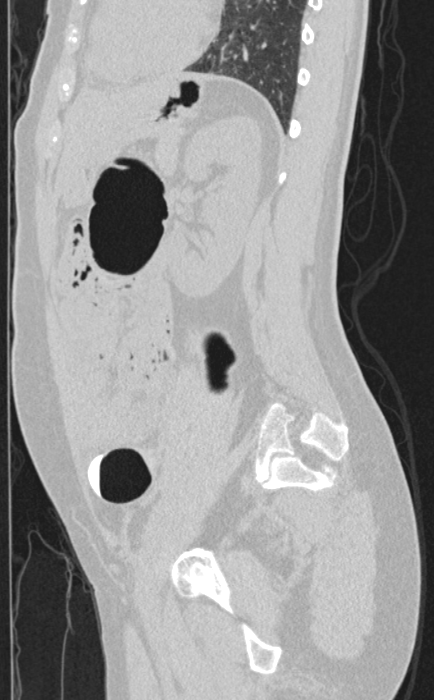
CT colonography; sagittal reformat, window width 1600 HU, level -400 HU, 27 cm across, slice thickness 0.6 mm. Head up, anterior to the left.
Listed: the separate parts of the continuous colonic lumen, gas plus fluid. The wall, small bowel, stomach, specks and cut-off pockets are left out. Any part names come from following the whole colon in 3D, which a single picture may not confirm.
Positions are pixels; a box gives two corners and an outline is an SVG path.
Patient prone: fluid settles along the anterior wall.
The plane lies 5 cm left of the midline. Colon lumen: 3 pieces.
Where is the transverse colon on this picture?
x1=90 y1=159 x2=167 y2=274, 4.5 cm wide, gas only.
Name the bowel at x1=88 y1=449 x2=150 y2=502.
Sigmoid colon near the descending colon, 3.1 cm wide, about 15% fluid, contrast-tagged, about 1040 HU, up to 11 mm deep, fluid at x1=88 y1=454 x2=104 y2=496.
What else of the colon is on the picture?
Descending colon near the sigmoid colon, x1=207 y1=335 x2=233 y2=388, 1.5 cm wide, filled with gas.